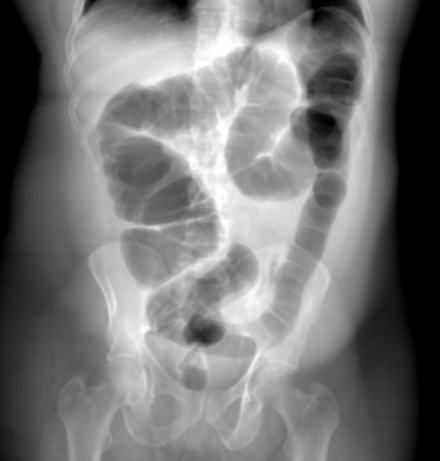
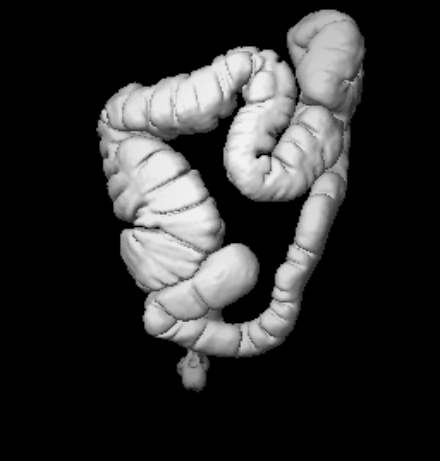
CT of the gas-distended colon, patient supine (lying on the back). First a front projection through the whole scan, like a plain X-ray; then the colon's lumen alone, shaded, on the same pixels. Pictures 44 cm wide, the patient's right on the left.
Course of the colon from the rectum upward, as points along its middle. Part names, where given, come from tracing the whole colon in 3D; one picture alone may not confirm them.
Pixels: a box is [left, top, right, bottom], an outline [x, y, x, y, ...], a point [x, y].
Rectum: [199, 381] to [197, 346] to [206, 333] to [205, 327].
Upper rectum or lowest sigmoid colon: [205, 327] to [204, 302] to [226, 276].
Sigmoid colon: [226, 276] to [245, 261] to [217, 280] to [186, 293] to [162, 314] to [195, 332] to [233, 336] to [269, 332] to [282, 321].
Sigmoid-descending junction: [282, 321] to [290, 286] to [308, 252] to [312, 236].
Descending colon: [312, 236] to [324, 205] to [331, 190] to [333, 159] to [330, 134] to [329, 109] to [336, 80] to [346, 90] to [317, 68] to [309, 54].
Left colic (splenic) flexure: [309, 54] to [326, 29] to [339, 49] to [329, 63].
Transverse colon: [329, 63] to [328, 94] to [326, 118] to [314, 129] to [309, 146] to [287, 178] to [255, 185] to [242, 151] to [262, 119] to [274, 84] to [240, 71] to [211, 93] to [178, 105] to [161, 111].
Hepatic flexure: [161, 111] to [135, 110] to [131, 132].
Ascending colon: [131, 132] to [138, 167] to [157, 189] to [164, 194].
Cecum-ascending junction: [164, 194] to [183, 226].
Cecum: [183, 226] to [163, 254] to [156, 256].
Length along the centre, lowest rectum to cecum: 177 cm. Gas 2,760 mL, fluid 130 mL. Widest in the ascending colon, 5.5 cm. The splenic flexure is 21 cm and the hepatic flexure 13 cm above the iliac crests.